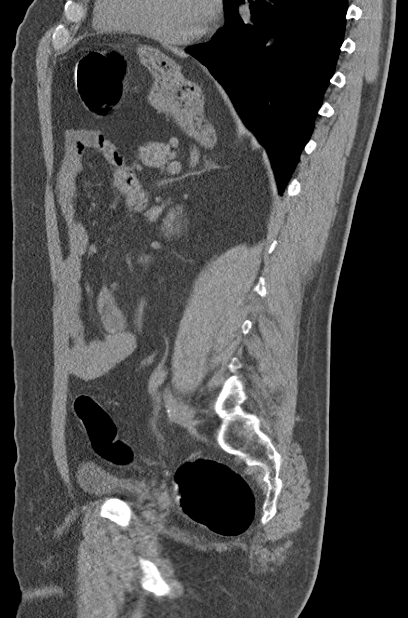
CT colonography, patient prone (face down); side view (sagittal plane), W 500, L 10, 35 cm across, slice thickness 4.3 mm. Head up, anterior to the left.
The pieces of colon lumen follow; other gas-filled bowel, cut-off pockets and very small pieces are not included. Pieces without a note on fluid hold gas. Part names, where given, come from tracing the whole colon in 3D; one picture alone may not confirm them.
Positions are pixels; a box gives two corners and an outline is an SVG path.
The plane lies 5 cm left of the midline. The open lumen of the colon shows in 3 places.
1. Loop of colon: x1=74 y1=54 x2=122 y2=109; 3.6 cm wide.
2. Loop of colon: outline M83 396L88 397L107 415L115 429L109 444L112 446L118 442L125 447L130 454L128 461H114L95 449L88 428L75 406L77 399Z; 2.2 cm wide.
3. Loop of colon: x1=177 y1=461 x2=252 y2=534; 5.1 cm wide.